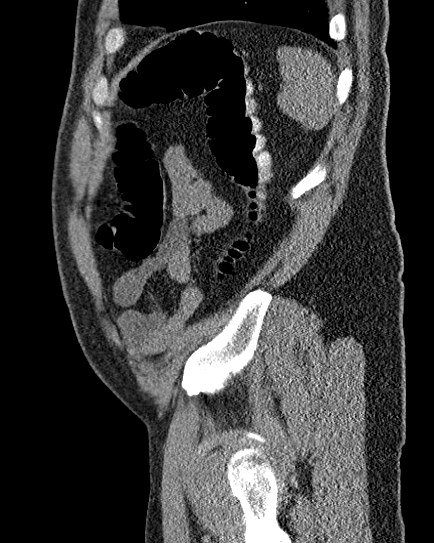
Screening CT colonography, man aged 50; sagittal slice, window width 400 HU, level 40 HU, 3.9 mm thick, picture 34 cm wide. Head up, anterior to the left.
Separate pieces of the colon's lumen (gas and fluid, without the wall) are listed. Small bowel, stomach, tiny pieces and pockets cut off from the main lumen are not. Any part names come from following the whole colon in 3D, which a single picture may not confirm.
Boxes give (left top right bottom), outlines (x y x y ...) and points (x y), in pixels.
The fluid lies against the back wall of the bowel, so the patient is supine.
The plane lies 11 cm left of the midline. Colon lumen: 3 pieces.
1. Transverse colon: (97 228 111 247); 1.0 cm wide; filled with gas.
2. Transverse colon: (115 130 161 257); 3.0 cm wide; gas only.
3. Stretch from the descending colon to the transverse colon: outline (192 34 213 35 215 44 224 39 246 69 242 75 251 83 250 96 255 107 250 116 242 117 259 122 259 128 248 133 260 136 268 152 268 178 260 188 237 180 219 164 211 148 211 141 217 137 209 135 207 128 215 116 208 112 212 105 206 97 223 87 220 84 224 76 208 89 202 80 199 93 185 92 181 84 180 94 168 99 131 104 123 98 127 95 121 83 128 81 131 73 143 78 139 67 146 57); 3.8 cm wide; about 10% fluid, near 140 HU, up to 15 mm deep, fluid at (243 76 255 116), (250 119 259 132) and (251 136 269 188).